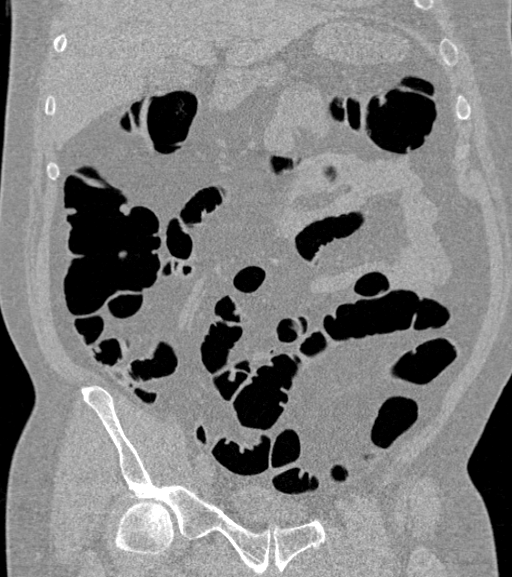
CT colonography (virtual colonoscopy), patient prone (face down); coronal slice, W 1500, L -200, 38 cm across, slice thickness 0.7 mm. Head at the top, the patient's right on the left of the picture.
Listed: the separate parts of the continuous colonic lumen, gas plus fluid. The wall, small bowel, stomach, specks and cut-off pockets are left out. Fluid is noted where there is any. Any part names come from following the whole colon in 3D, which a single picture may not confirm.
Positions are pixels; a box gives two corners and an outline is an SVG path.
Colon lumen: 17 pieces.
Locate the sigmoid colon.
Near the midline, outline M281 354L287 355L296 363L289 387L279 388L287 398L285 402H278L282 411L267 428L243 425L234 406L235 400L245 387L253 383L252 378L259 375V368L272 367V359Z, 3.2 cm wide; near the midline, x1=272 y1=430 x2=299 y2=466, 1.8 cm wide; near the midline, outline M295 468L298 469V479L301 480L303 475L307 473L308 482L310 484L313 477L317 485L314 488H306L304 491L301 492L294 491L288 493L279 490L275 486L273 480L279 474Z, 1.6 cm wide; on the patient's left, x1=301 y1=333 x2=325 y2=354, 1.2 cm wide; on the patient's left, outline M397 291L412 292L420 301H435L445 308L448 318L439 326L415 329L418 316L415 311L405 329L339 339L327 332L324 320L327 316L335 320L339 306L378 299Z, 2.7 cm wide; on the patient's left, x1=332 y1=466 x2=346 y2=480, 0.9 cm wide; on the patient's left, outline M435 339H445L452 346L455 356L428 382L415 383L394 373V366L403 355L408 352L415 354L420 345Z, 2.4 cm wide.
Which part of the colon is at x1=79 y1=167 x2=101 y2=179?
Ascending colon near the cecum, 0.5 cm wide.
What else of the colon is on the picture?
Cecum near the ascending colon, on the patient's right, x1=65 y1=176 x2=159 y2=313, 5.0 cm wide.
Transverse colon, on the patient's right, x1=121 y1=113 x2=129 y2=129, 0.6 cm wide.
Transverse colon near the right colic (hepatic) flexure, on the patient's right, x1=131 y1=103 x2=140 y2=123, 0.6 cm wide.
Transverse colon near the right colic (hepatic) flexure, on the patient's right, x1=148 y1=91 x2=196 y2=152, 3.1 cm wide.
Transverse colon, on the patient's left, x1=331 y1=100 x2=343 y2=120, 0.8 cm wide.
Transverse colon near the splenic flexure, on the patient's left, x1=347 y1=98 x2=359 y2=128, 0.8 cm wide.
Splenic flexure running into the transverse colon, on the patient's left, x1=367 y1=90 x2=435 y2=152, 3.6 cm wide.
Sigmoid-descending junction, on the patient's left, x1=372 y1=397 x2=416 y2=447, 2.5 cm wide.
Splenic flexure, on the patient's left, outline M408 78H415L428 82L432 86L431 94L419 89L409 87L408 85L402 82L404 79Z, 0.8 cm wide.